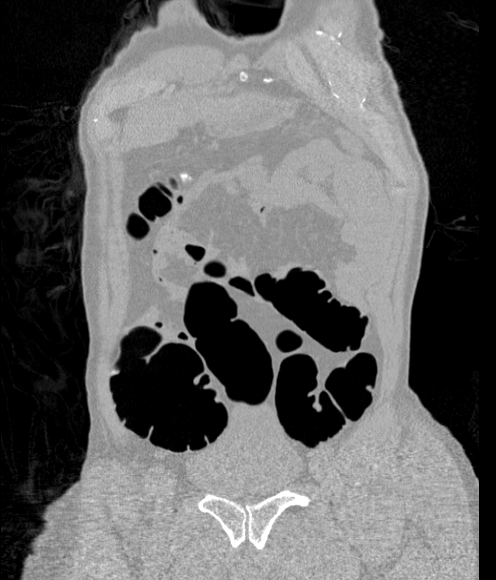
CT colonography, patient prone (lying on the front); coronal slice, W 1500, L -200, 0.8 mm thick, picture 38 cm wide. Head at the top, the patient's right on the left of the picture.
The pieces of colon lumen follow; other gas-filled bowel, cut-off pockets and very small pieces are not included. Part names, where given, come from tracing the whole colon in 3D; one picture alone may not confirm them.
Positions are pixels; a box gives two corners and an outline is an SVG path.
9 separate pieces of colon lumen.
Cecum near the ascending colon, on the patient's right, at x1=110 y1=327 x2=226 y2=451: 5.0 cm wide, almost all gas. Transverse colon, on the patient's right, at outline M133 214L139 216L147 225V231L140 238L138 236L133 235L127 227L130 216Z: 1.4 cm wide, no fluid. Transverse colon, on the patient's right, at x1=139 y1=187 x2=170 y2=220: 1.9 cm wide, gas-filled, no fluid. Sigmoid colon, near the midline, at outline M201 283H213L224 289L236 307L235 316L229 321L242 320L270 357L271 383L265 397L256 404L228 395L197 349V337L185 324L190 289Z: 4.4 cm wide, no fluid. Sigmoid colon, on the patient's right, at x1=205 y1=263 x2=224 y2=275: 1.0 cm wide, gas-filled, no fluid. Sigmoid colon, on the patient's left, at outline M295 268L313 272L324 283L316 292L328 291L331 295L327 303L335 299L341 307H353L360 318H367L358 348L351 349L347 345L345 350L334 351L324 346L258 292L255 286L258 276L268 274L276 283Z: 3.3 cm wide, no fluid. Sigmoid colon, on the patient's left, at outline M298 354L309 356L316 369V385L306 394L314 397L311 407L316 412L322 411L319 400L320 394L325 392L344 420L334 434L319 440L313 447L285 430L276 406L277 378L282 361Z: 2.8 cm wide, gas only. Sigmoid colon, on the patient's left, at x1=277 y1=331 x2=301 y2=351: 1.5 cm wide, gas-filled, no fluid. Sigmoid colon near the descending colon, on the patient's left, at outline M359 353H366L374 358L376 372L373 386L367 384L364 387L370 393L371 400L359 417L354 420L346 415L325 385L332 371L338 368L345 369L349 361Z: 2.6 cm wide, gas only.